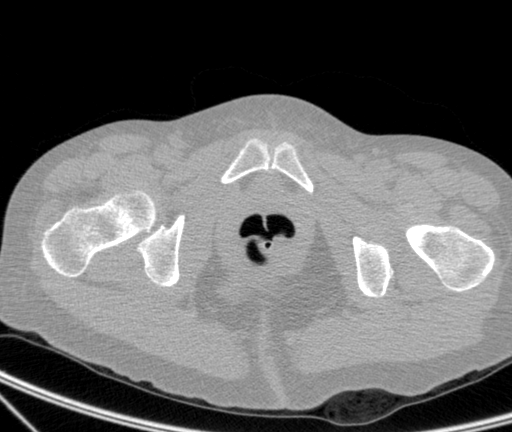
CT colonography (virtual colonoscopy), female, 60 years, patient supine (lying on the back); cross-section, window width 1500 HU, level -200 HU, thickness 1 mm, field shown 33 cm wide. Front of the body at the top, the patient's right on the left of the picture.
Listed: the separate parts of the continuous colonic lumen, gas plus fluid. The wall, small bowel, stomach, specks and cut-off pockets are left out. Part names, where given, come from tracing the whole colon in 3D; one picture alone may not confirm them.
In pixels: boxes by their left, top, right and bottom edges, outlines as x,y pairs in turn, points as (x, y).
Level: about 14 cm below the iliac crests. 2 separate pieces of colon lumen.
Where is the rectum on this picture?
Near the midline, outline (253,216,260,217,261,226,266,232,269,231,269,224,267,223,267,218,269,216,280,216,285,218,291,224,293,231,289,233,290,236,287,236,287,233,281,229,278,232,273,233,270,238,259,233,251,233,242,236,241,228,244,222,246,219), 1.1 cm wide, filled with gas; near the midline, (l=248, t=243, r=262, b=260), 0.5 cm wide, gas only.